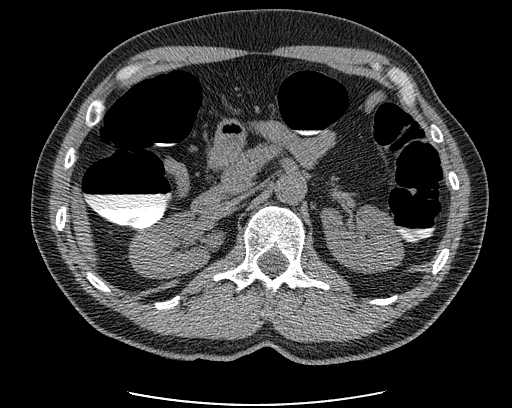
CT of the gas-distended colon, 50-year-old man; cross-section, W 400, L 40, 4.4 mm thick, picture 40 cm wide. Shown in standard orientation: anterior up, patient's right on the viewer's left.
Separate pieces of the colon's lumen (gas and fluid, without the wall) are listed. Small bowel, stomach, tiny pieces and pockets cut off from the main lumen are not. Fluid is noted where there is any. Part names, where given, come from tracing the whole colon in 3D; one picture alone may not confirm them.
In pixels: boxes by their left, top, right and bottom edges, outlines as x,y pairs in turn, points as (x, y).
The fluid lies against the posterior wall of the bowel, so the patient is supine (lying on the back).
Level: about 12 cm above the top of the iliac crests. Colon lumen: 7 pieces.
1. Loop of colon, on the patient's right: (l=82, t=152, r=170, b=230); 4.9 cm wide; about 50% fluid, contrast-tagged, about 330 HU, up to 32 mm deep, fluid at (l=82, t=190, r=170, b=230).
2. Loop of colon, on the patient's right: (l=105, t=73, r=199, b=145); 4.7 cm wide; gas, with bright residue at its wall.
3. Loop of colon, on the patient's left: (l=279, t=72, r=346, b=134); 4.5 cm wide; a little fluid, tagged bright, near 240 HU, up to 5 mm deep, fluid at (l=298, t=129, r=316, b=134).
4. Loop of colon, on the patient's left: outline (388,104,397,107,405,114,406,118,410,117,411,119,409,120,405,118,402,121,401,125,397,128,386,127,378,124,375,120,377,112); 1.8 cm wide.
5. Loop of colon, on the patient's left: (l=377, t=133, r=394, b=142); 0.7 cm wide.
6. Loop of colon, on the patient's left: outline (414,143,430,146,435,151,438,163,433,166,439,167,441,173,441,177,431,180,437,187,428,187,430,192,437,192,437,195,423,197,426,203,436,202,438,205,432,214,432,230,428,236,419,236,411,226,400,222,390,205,391,193,395,190,406,191,410,198,420,190,415,185,403,185,397,180,398,159); 2.8 cm wide; fluid fills about 5%, contrast-tagged, about 200 HU, up to 9 mm deep, fluid at (l=412, t=226, r=432, b=236).
7. Loop of colon, on the patient's left: (l=397, t=123, r=422, b=145); 0.5 cm wide.